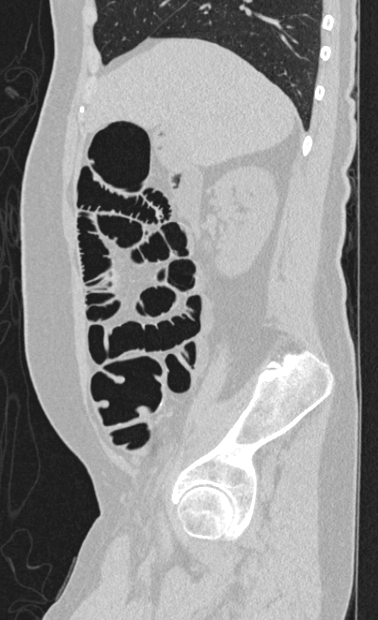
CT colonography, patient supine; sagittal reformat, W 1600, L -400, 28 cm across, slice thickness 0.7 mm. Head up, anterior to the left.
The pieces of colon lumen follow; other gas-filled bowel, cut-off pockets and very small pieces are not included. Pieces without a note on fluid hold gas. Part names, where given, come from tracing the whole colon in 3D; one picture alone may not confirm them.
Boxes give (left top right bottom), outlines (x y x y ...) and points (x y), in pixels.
The plane lies 6 cm right of the midline. The open lumen of the colon shows in 3 places.
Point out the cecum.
Cecum near the ascending colon, (91 356 161 425), 2.5 cm wide; (111 424 148 448), 1.5 cm wide.
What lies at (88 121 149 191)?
Hepatic flexure running into the ascending colon, 4.2 cm wide.